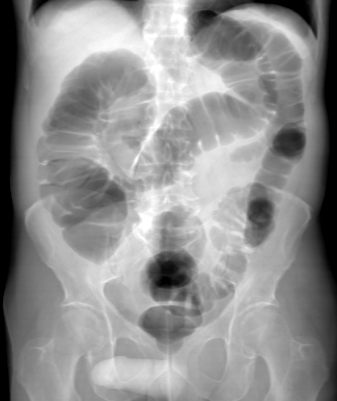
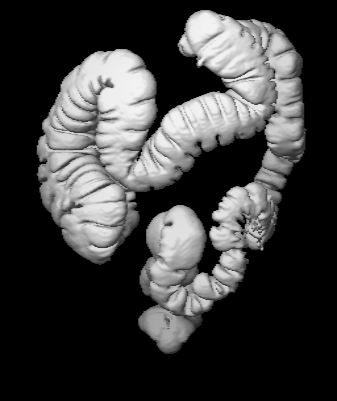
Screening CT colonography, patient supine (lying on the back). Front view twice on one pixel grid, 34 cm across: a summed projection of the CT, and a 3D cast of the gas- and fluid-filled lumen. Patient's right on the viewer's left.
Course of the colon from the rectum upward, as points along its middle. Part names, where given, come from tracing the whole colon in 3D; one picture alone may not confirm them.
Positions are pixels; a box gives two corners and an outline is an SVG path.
Rectum: (x=161, y=343) to (x=170, y=321) to (x=182, y=293) to (x=164, y=289).
Upper rectum or lowest sigmoid colon: (x=164, y=289) to (x=162, y=272) to (x=180, y=270).
Sigmoid colon: (x=180, y=270) to (x=163, y=246) to (x=176, y=219) to (x=188, y=242) to (x=167, y=274) to (x=167, y=301) to (x=194, y=307) to (x=218, y=289) to (x=237, y=261) to (x=228, y=229) to (x=247, y=205) to (x=261, y=216).
Sigmoid-descending junction: (x=261, y=216) to (x=258, y=235) to (x=263, y=206) to (x=265, y=188).
Descending colon: (x=265, y=188) to (x=282, y=154) to (x=293, y=144) to (x=287, y=120) to (x=284, y=84) to (x=285, y=64).
Left colic (splenic) flexure: (x=285, y=64) to (x=260, y=40) to (x=234, y=43).
Transverse colon: (x=234, y=43) to (x=202, y=31) to (x=209, y=42) to (x=243, y=61) to (x=257, y=92) to (x=236, y=118) to (x=198, y=124) to (x=172, y=150) to (x=145, y=173) to (x=119, y=158) to (x=125, y=121) to (x=128, y=103).
Right colic (hepatic) flexure: (x=128, y=103) to (x=117, y=74) to (x=88, y=92).
Ascending colon: (x=88, y=92) to (x=78, y=121) to (x=73, y=154) to (x=71, y=181).
Cecum-ascending junction: (x=71, y=181) to (x=100, y=195).
Cecum: (x=100, y=195) to (x=100, y=227).
Centerline length 168 cm. It holds 1,980 mL of gas and 170 mL of fluid. The largest share of the fluid, 50 mL, is in the ascending colon. Widest in the ascending colon, 4.6 cm. Above the iliac crests, the splenic flexure rises 14 cm and the hepatic flexure 11 cm.